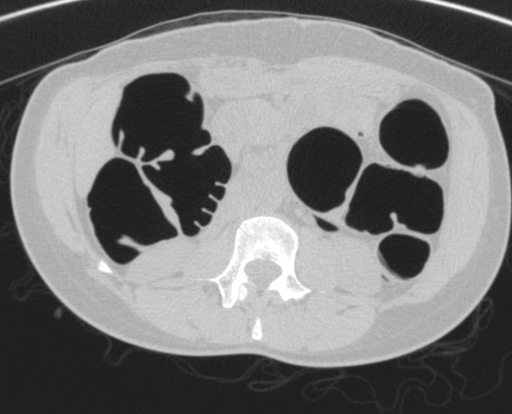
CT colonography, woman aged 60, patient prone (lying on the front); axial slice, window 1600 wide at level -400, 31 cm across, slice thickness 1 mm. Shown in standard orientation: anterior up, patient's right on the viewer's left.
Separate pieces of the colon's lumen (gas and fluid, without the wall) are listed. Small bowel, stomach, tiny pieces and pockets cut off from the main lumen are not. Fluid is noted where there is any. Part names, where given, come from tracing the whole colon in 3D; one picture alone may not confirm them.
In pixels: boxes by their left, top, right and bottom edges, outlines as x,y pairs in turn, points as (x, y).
Level: about 6 cm above the top of the iliac crests. The open lumen of the colon shows in 6 places.
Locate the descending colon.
On the patient's left, (l=380, t=235, r=428, b=276), 2.3 cm wide.
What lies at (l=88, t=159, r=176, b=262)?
Ascending colon near the right colic (hepatic) flexure, 3.6 cm wide.
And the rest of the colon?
Transverse colon running into the right colic (hepatic) flexure, on the patient's right, outline (159,74,182,77,188,86,185,99,191,103,196,96,200,99,199,127,208,133,209,141,190,153,200,156,217,146,230,166,227,180,213,183,223,188,222,196,207,194,215,203,214,210,200,208,210,216,209,220,203,225,195,219,192,222,198,230,191,235,184,232,172,197,143,169,150,166,159,171,159,162,173,160,174,150,167,148,143,160,146,149,142,145,135,156,122,150,125,133,121,128,116,143,113,136,125,88,141,77), 4.1 cm wide.
Sigmoid colon, on the patient's left, (l=288, t=128, r=361, b=210), 4.0 cm wide.
Sigmoid colon, on the patient's left, (l=346, t=164, r=442, b=233), 2.9 cm wide.
Transverse colon, on the patient's left, (l=380, t=100, r=447, b=167), 3.6 cm wide.